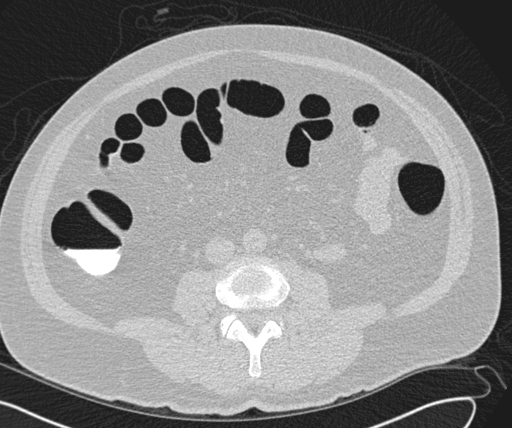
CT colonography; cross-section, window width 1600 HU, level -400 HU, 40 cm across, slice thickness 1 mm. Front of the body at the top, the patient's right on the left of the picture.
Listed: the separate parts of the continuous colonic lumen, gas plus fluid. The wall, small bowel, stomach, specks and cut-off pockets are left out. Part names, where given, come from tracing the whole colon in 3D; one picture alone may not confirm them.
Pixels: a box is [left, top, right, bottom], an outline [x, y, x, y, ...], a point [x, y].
Position: supine, as the fluid layers on the back side.
The slice lies about 4 cm above the iliac crests. 4 separate pieces of colon lumen.
1. Upper cecum or lowest ascending colon, on the patient's right: outline [74, 202, 81, 203, 98, 223, 119, 240, 115, 265, 107, 272, 88, 272, 52, 236, 54, 217, 62, 208, 68, 209]; 3.5 cm wide; about 35% fluid, contrast-tagged, about 800 HU, up to 23 mm deep, fluid at [64, 246, 118, 274].
2. Upper cecum or lowest ascending colon, on the patient's right: outline [94, 190, 109, 193, 128, 207, 131, 214, 131, 221, 126, 229, 121, 228, 91, 199, 89, 193]; 1.5 cm wide; gas-filled, no fluid.
3. Transverse colon, near the midline: [227, 80, 283, 116]; 2.5 cm wide; gas-filled, no fluid.
4. Descending colon, on the patient's left: [398, 163, 443, 214]; 3.3 cm wide; filled with gas.